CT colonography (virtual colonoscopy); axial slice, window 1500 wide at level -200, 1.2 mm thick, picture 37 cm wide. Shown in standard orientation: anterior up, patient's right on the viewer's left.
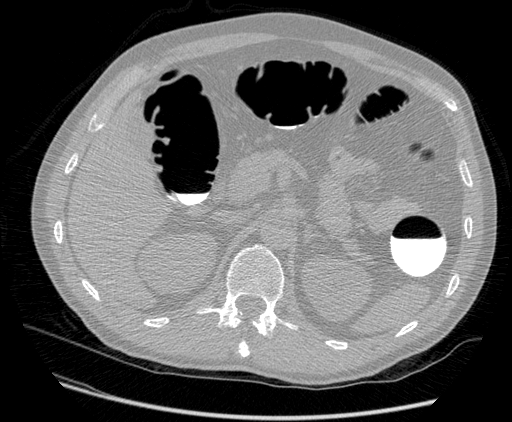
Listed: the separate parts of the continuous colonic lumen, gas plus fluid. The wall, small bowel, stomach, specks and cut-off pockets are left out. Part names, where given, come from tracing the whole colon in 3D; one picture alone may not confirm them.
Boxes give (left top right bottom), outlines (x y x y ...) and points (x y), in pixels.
Position: supine (lying on the back), as the fluid layers on the back side.
Height: about 12 cm above the top of the iliac crests. The open lumen of the colon shows in 3 places.
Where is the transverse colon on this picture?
On the patient's left, (236 61 345 129), 3.8 cm wide, a little fluid, tagged bright, near 960 HU, up to 4 mm deep, fluid at (283 125 297 129).
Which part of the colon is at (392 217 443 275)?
Descending colon, 3.7 cm wide, about 70% fluid, contrast-tagged, about 1220 HU, up to 29 mm deep, fluid at (392 235 443 275).
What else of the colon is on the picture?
Right colic (hepatic) flexure, on the patient's right, (144 75 218 204), 3.6 cm wide, fluid fills about 5%, contrast-tagged, about 1150 HU, up to 10 mm deep, fluid at (166 191 207 204).